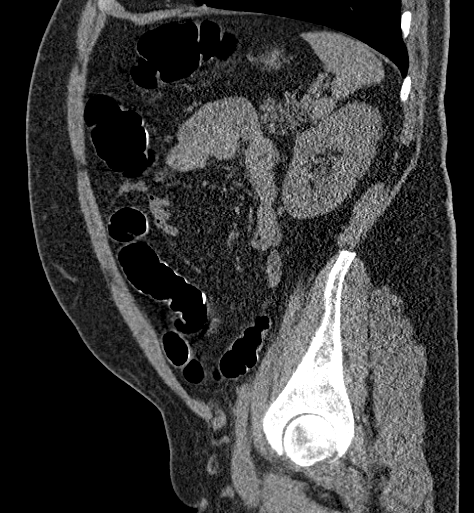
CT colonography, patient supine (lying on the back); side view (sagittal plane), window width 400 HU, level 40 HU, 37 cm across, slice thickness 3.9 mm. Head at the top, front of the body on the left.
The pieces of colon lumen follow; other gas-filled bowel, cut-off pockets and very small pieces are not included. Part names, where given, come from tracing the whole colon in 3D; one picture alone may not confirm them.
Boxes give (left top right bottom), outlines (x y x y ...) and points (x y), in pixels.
The plane lies 9 cm left of the midline. The open lumen of the colon shows in 10 places.
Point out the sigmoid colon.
(110 229 128 240), 0.5 cm wide, gas-filled, no fluid; (112 209 144 231), 1.5 cm wide, filled with gas; outline (134 244 144 245 156 257 159 265 163 264 187 286 204 295 205 302 201 304 204 318 201 326 189 327 184 312 171 306 174 300 171 294 157 298 132 282 122 263 121 253), 2.6 cm wide, a trace of fluid; (164 334 186 364), 1.5 cm wide, filled with gas; (185 362 200 380), 1.1 cm wide, no fluid; outline (248 329 254 329 259 332 260 339 253 347 255 356 253 364 249 366 244 363 242 366 244 368 243 372 239 372 232 376 226 376 221 367 222 358 228 352 233 350 237 341 249 341 246 337 246 331), 1.7 cm wide, gas-filled, no fluid.
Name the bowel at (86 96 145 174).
Transverse colon, 3.5 cm wide, no fluid.
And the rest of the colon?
Left colic (splenic) flexure running into the transverse colon, outline (205 23 217 29 215 52 205 56 199 51 193 69 179 77 164 80 161 71 156 68 153 72 146 71 153 78 153 85 137 83 133 70 146 70 141 64 142 60 153 65 139 50 139 43 145 35 165 26 191 24 196 30 195 43 199 45), 3.7 cm wide, no fluid.
Left colic (splenic) flexure, (219 38 231 50), 0.7 cm wide, no fluid.
Sigmoid-descending junction, (257 318 266 327), 0.7 cm wide, gas only.